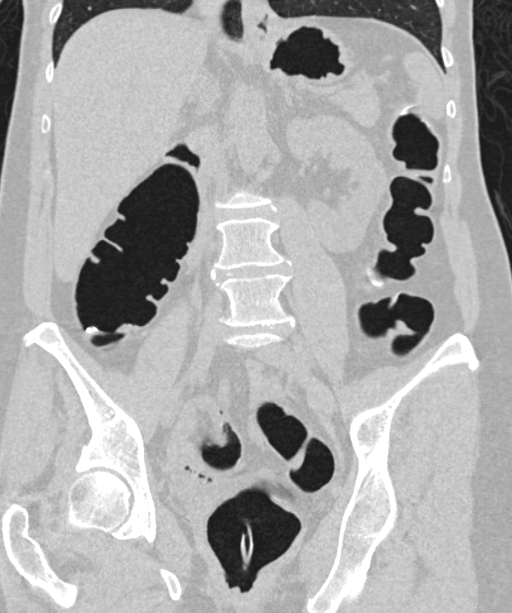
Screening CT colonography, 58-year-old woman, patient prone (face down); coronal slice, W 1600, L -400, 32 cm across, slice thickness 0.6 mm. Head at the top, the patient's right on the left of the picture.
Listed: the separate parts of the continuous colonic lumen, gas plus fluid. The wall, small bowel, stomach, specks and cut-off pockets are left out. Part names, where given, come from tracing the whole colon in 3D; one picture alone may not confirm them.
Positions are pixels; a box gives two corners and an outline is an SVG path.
Colon lumen: 8 pieces.
Ascending colon near the right colic (hepatic) flexure, on the patient's right, at outline M165 164L185 169L194 183L198 204L192 238L185 243V253L174 259L179 267L173 280L160 279L167 288L163 295L155 299L147 293L144 297L155 307L151 318L142 325L122 323L113 331L114 335H122L120 338L96 344V336L110 332L96 325L84 329L76 299L81 270L87 259L94 264L100 262L92 250L101 240L118 252L123 251L106 237L105 231L117 220H126L118 210L120 203Z: 4.4 cm wide, gas, with bright residue at its wall. Cecum, on the patient's right, at outline M229 428L238 441L239 455L232 465L222 468L215 467L204 459L203 449L208 446H226L231 440L230 436L233 435Z: 1.4 cm wide, gas only. Rectum, near the midline, at outline M253 489L262 490L276 506L293 514L300 527L283 553L262 565L247 591H241L239 585H229L226 571L208 540V521L229 499Z (less an island that is not lumen, at outline M243 517H246L251 521L250 525L252 528L254 542L253 554L247 571L241 570L242 562L239 550L241 533L243 531L245 533L246 532V527L244 525V521L242 518Z): 2.7 cm wide, filled with gas. Sigmoid colon, near the midline, at outline M267 403H273L281 408L285 416L294 417L301 423L306 432L299 448L288 459L270 443L258 420L260 408Z: 2.2 cm wide, no fluid. Sigmoid colon, on the patient's left, at outline M312 439L321 442L327 447L332 458L333 469L327 482L314 491H307L291 478L290 473L291 471L294 473L301 468L308 445Z: 1.9 cm wide, gas only. Sigmoid-descending junction, on the patient's left, at outline M400 294L422 298L429 303L432 310V319L427 330L406 352H395L393 348L397 337L413 336L418 333L405 321L395 319L393 326H388L383 333L372 335L364 330L360 318L362 306L368 303L375 305L389 298L387 307L391 308L396 304Z: 1.9 cm wide, filled with gas. Descending colon, on the patient's left, at outline M397 177L420 183L430 197L427 208L415 206L412 210L417 216L428 217L432 234L429 242L420 244L423 253L408 260L413 272L405 278L383 275L377 267L380 253H393L398 248L388 239L384 225L385 216L394 201L391 185Z: 2.3 cm wide, filled with gas. Descending colon near the left colic (splenic) flexure, on the patient's left, at x1=393 y1=115 x2=437 y2=168: 2.4 cm wide, no fluid.